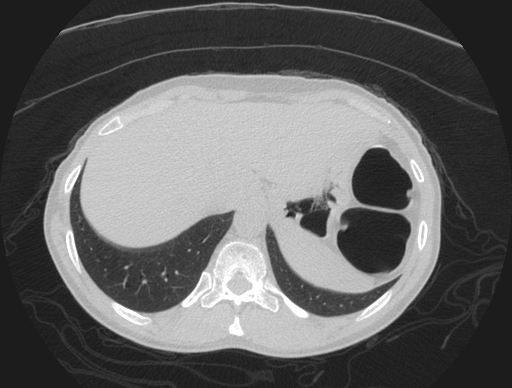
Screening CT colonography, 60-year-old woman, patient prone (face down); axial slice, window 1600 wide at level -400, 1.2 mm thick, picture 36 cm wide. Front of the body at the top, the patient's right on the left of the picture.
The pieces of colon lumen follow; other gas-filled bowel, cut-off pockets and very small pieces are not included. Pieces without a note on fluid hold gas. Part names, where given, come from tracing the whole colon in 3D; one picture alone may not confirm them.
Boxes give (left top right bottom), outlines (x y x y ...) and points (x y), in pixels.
Height: about 17 cm above the top of the iliac crests. 2 separate pieces of colon lumen.
1. Loop of colon, on the patient's left: (338 209 409 272); 4.2 cm wide.
2. Loop of colon, on the patient's left: (352 149 411 208); 3.5 cm wide.
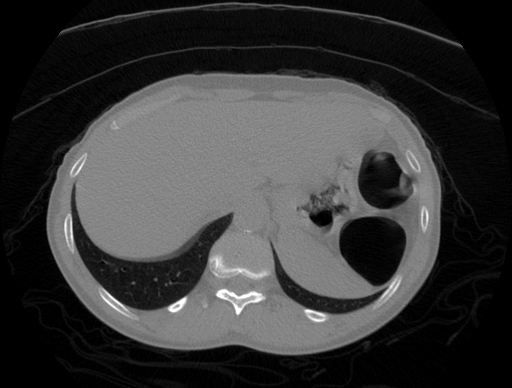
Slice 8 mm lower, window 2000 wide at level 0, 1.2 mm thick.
2 separate pieces of colon lumen.
1. Loop of colon, on the patient's left: (340 217 404 284); 3.9 cm wide.
2. Loop of colon, on the patient's left: outline (391 156 401 171 398 177 398 184 382 191 391 197 398 196 403 200 389 207 378 207 363 196 359 185 363 181 361 180 365 178 360 176 366 175 362 174 362 172 371 158 371 162 382 169 388 166 385 164); 1.7 cm wide.
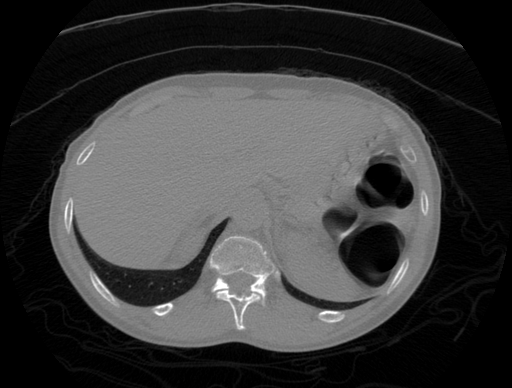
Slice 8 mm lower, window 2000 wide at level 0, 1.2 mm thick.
The open lumen of the colon shows in 2 places.
1. Loop of colon, on the patient's left: outline (376 225 391 225 396 230 394 236 398 256 393 266 386 271 380 272 366 267 364 273 373 283 382 282 370 284 351 271 343 259 340 246 345 242 347 249 345 251 348 253 351 247 348 244 351 245 353 242 351 239); 3.0 cm wide.
2. Loop of colon, on the patient's left: outline (379 163 389 164 397 168 396 171 399 172 401 181 410 183 412 196 406 205 400 207 394 202 385 202 381 205 370 206 363 197 359 196 361 194 358 193 357 189 360 188 381 201 383 199 382 195 365 178 369 167); 2.0 cm wide.